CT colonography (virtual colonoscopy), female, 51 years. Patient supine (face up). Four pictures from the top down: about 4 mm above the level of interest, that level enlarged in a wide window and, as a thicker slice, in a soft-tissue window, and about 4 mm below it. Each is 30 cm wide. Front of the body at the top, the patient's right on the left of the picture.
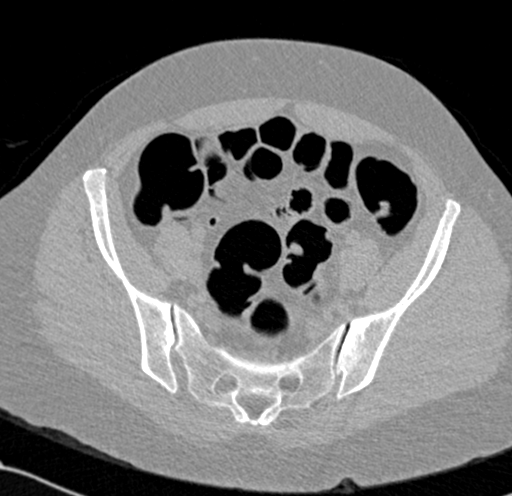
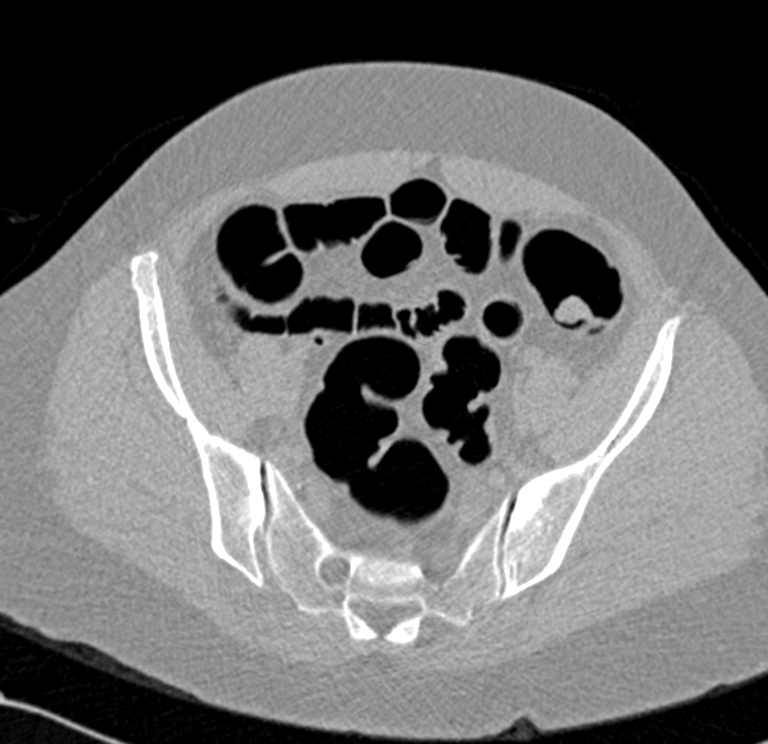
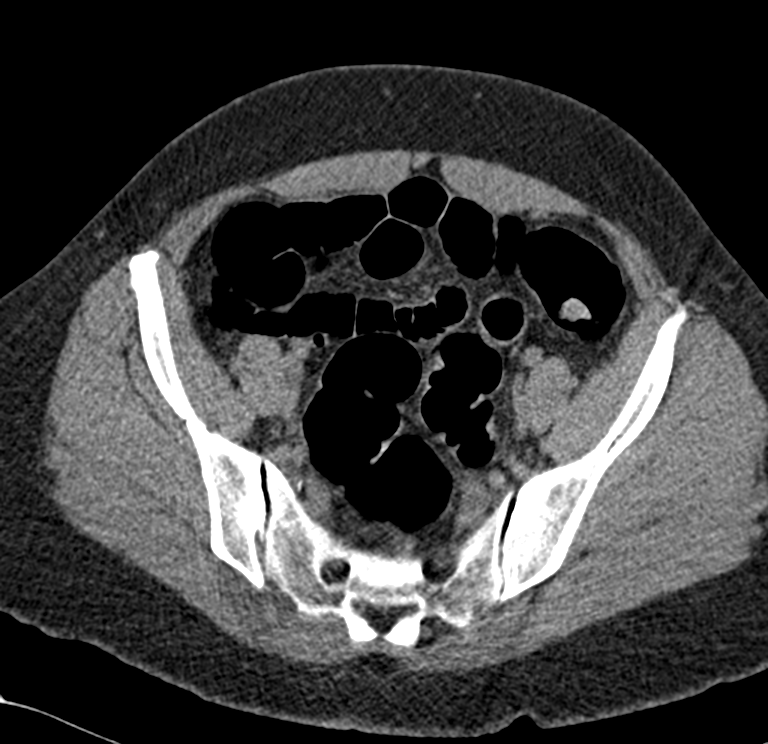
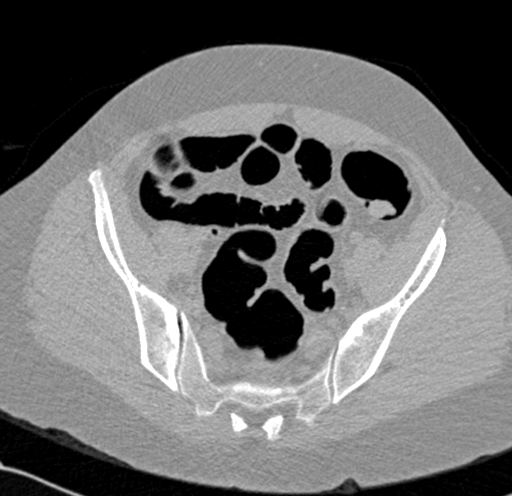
Height: about 7 cm below the iliac crests.
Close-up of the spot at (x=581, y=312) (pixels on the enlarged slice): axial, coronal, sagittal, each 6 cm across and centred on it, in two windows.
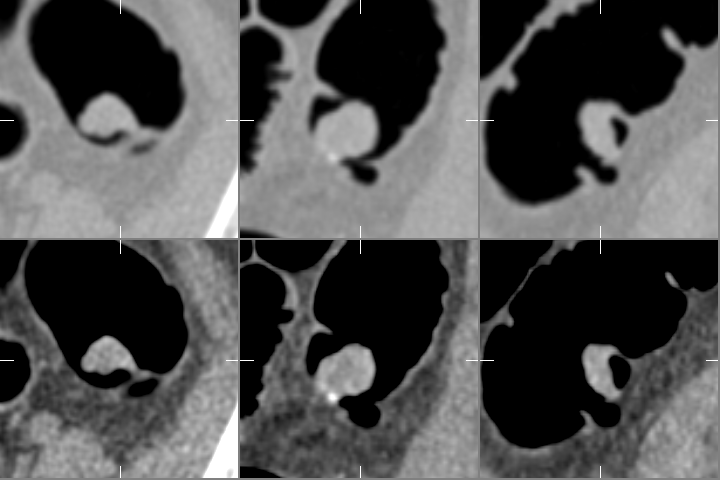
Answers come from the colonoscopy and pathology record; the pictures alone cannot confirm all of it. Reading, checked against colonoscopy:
This is a polyp. It was recorded as 18 mm, in the sigmoid colon.
Tissue type on record: tubulovillous adenoma.
Size from colonoscopy. By the record this matches C-RADS (2023) C3.